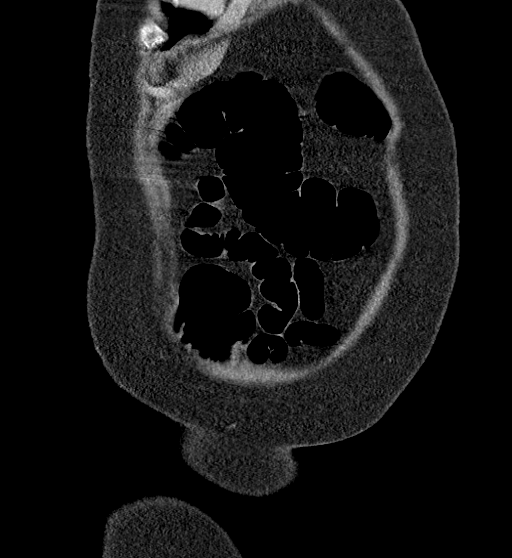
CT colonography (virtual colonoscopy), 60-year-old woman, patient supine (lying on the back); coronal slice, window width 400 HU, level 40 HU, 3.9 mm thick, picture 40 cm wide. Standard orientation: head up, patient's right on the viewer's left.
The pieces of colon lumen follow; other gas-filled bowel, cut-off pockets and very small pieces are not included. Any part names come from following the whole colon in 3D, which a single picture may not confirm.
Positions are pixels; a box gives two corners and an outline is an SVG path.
Colon lumen: 4 pieces.
1. Right colic (hepatic) flexure, on the patient's right: x1=171 y1=128 x2=191 y2=146; 1.0 cm wide; gas-filled, no fluid.
2. Transverse colon running into the right colic (hepatic) flexure, on the patient's left: outline M249 74L258 84L280 85L293 101L300 164L283 174L298 172L301 179L289 193L296 191L301 199L307 180H321L333 188L337 209L342 190L362 192L376 220L369 243L340 258L334 251L317 258L309 247L296 255L244 217L217 149L227 137L242 134L245 123L232 130L219 104L228 131L203 145L179 113L208 86L232 84Z; 4.7 cm wide; gas-filled, no fluid.
3. Cecum near the ascending colon, near the midline: x1=180 y1=265 x2=253 y2=353; 4.5 cm wide; gas only.
4. Transverse colon, on the patient's left: outline M340 75L353 80L377 103L388 122L384 135L378 137L375 132L369 135L368 131L363 134L345 131L338 126L336 118L331 123L321 115L318 107L320 93L334 76Z; 3.3 cm wide; no fluid.